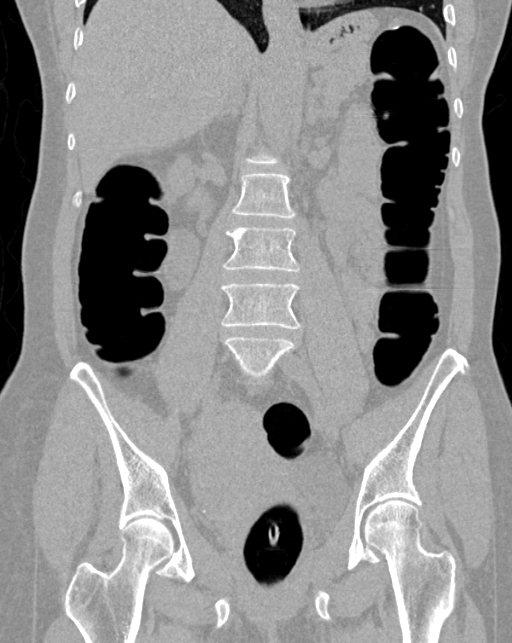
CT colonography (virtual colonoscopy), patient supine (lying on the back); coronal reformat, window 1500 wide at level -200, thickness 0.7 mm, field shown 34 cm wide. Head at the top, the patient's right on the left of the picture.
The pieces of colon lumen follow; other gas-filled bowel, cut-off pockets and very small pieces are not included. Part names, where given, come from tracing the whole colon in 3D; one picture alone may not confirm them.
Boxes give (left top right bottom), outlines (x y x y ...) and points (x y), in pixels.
The open lumen of the colon shows in 6 places.
| Part | Side | Place | Width | Content |
| --- | --- | --- | --- | --- |
| ascending colon | on the patient's right | (79 166 167 362) | 4.1 cm | gas only |
| rectum | near the midline | (244 506 302 582) | 3.5 cm | no fluid |
| sigmoid colon | near the midline | (264 402 309 457) | 2.7 cm | gas-filled, no fluid |
| descending colon running into the splenic flexure | on the patient's left | (371 27 449 247) | 4.1 cm | filled with gas |
| descending colon near the sigmoid colon | on the patient's left | (373 292 438 385) | 2.9 cm | gas-filled, no fluid |
| descending colon | on the patient's left | (385 249 427 283) | 2.2 cm | no fluid |